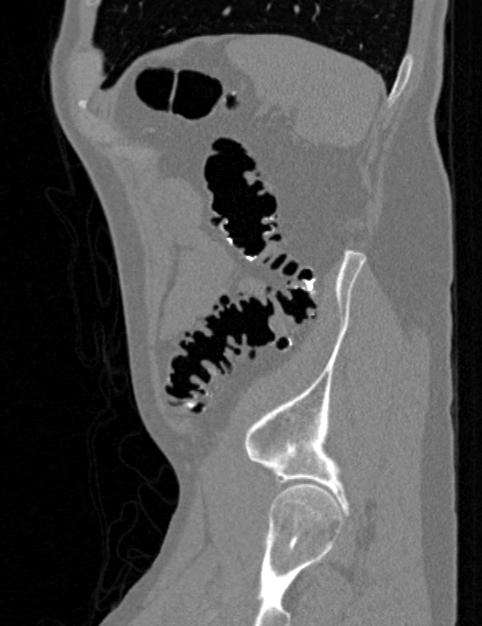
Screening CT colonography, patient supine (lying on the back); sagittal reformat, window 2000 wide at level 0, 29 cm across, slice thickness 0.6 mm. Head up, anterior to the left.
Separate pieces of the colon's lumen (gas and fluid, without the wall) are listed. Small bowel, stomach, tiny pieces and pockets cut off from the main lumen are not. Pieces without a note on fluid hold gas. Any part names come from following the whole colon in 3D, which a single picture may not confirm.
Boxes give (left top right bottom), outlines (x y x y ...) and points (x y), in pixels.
The plane lies 11 cm left of the midline. 5 separate pieces of colon lumen.
1. Left colic (splenic) flexure: (136 68 173 110); 2.0 cm wide.
2. Sigmoid colon near the descending colon: outline (223 296 228 299 226 308 233 304 239 312 240 301 253 297 265 307 268 299 272 313 266 324 273 339 252 346 246 333 240 335 241 343 226 334 222 354 229 364 218 362 223 372 210 359 201 359 208 381 196 374 188 381 203 392 170 394 166 388 174 386 173 360 189 354 181 342 193 344 195 332 214 334 206 319 221 318); 1.7 cm wide.
3. Left colic (splenic) flexure: (173 71 221 118); 2.4 cm wide.
4. Descending colon: outline (219 139 233 140 240 145 254 164 252 169 242 172 246 184 250 187 257 180 262 187 257 190 257 196 268 193 274 198 275 209 259 221 270 229 262 231 264 245 257 253 245 253 244 247 234 243 225 229 224 225 229 222 227 217 222 217 217 224 212 220 222 215 213 209 214 193 208 187 205 167 208 159 219 153 213 148); 2.4 cm wide; gas, with bright residue at its wall.
5. Sigmoid-descending junction: outline (292 289 301 289 302 291 306 292 308 298 315 306 305 307 304 311 306 318 302 318 299 323 297 323 293 314 286 313 284 311 282 304 278 300 277 296 278 292 280 292 281 295 285 297 287 301 291 301 293 298 291 293); 1.0 cm wide; gas-filled; some tagged residue lies along the wall.